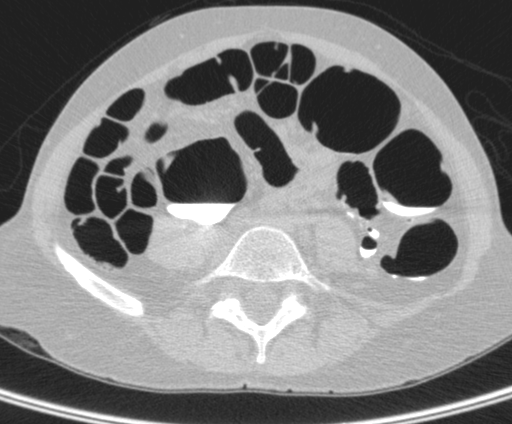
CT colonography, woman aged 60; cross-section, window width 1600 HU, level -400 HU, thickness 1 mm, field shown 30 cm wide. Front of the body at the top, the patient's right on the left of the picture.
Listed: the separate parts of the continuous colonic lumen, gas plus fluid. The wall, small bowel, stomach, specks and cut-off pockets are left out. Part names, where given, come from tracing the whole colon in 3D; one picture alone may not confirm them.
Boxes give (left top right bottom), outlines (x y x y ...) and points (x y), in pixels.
Position: supine, as the fluid layers on the back side.
Height: at the top of the iliac crests. 6 separate pieces of colon lumen.
Ascending colon, on the patient's right, at (157 138 244 224): 4.3 cm wide, fluid fills about 25%, contrast-tagged, about 1640 HU, up to 18 mm deep, fluid at (168 194 236 224). Transverse colon, on the patient's left, at (299 67 399 152): 4.5 cm wide, no fluid. Junction of the sigmoid and descending colon, on the patient's left, at (338 162 376 217): 1.8 cm wide, no fluid. Junction of the sigmoid and descending colon, on the patient's left, at (362 237 375 257): 0.8 cm wide, 55% of it is fluid, contrast-tagged, about 980 HU, up to 7 mm deep, fluid at (362 246 375 257). Transverse colon, on the patient's left, at (374 130 450 216): 3.6 cm wide, about 10% fluid, tagged (770 HU), up to 10 mm deep, fluid at (385 200 438 216). Junction of the sigmoid and descending colon, on the patient's left, at (382 221 456 275): 2.8 cm wide, gas-filled, no fluid.